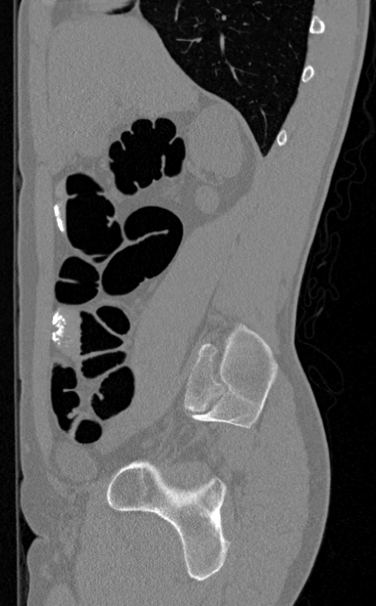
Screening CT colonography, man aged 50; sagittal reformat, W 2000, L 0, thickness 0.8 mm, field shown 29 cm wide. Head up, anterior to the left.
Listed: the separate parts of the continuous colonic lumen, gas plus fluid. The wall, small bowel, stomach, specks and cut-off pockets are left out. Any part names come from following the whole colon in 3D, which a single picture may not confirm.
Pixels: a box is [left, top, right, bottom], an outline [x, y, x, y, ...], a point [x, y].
Position: prone, as the fluid layers on the anterior side.
The plane lies 5 cm right of the midline. 4 separate pieces of colon lumen.
Cecum at [53, 312, 121, 358]: 3.3 cm wide, about 55% fluid, near 130 HU, up to 23 mm deep, fluid at [53, 312, 82, 358]. Transverse colon at outline [75, 174, 89, 177, 101, 188, 95, 192, 113, 208, 111, 216, 105, 215, 106, 225, 109, 228, 116, 222, 119, 226, 121, 242, 101, 261, 94, 259, 105, 256, 104, 253, 88, 254, 72, 245, 68, 235, 59, 228, 54, 213, 55, 186]: 3.9 cm wide, 15% of it is fluid, near 180 HU, up to 11 mm deep, fluid at [54, 178, 67, 232]. Cecum at outline [118, 351, 124, 354, 124, 357, 121, 362, 116, 362, 114, 365, 100, 374, 93, 377, 87, 377, 81, 371, 84, 365, 83, 361, 99, 355, 114, 353]: 1.4 cm wide, filled with gas. Hepatic flexure at [109, 118, 184, 193]: 3.1 cm wide, gas-filled, no fluid.